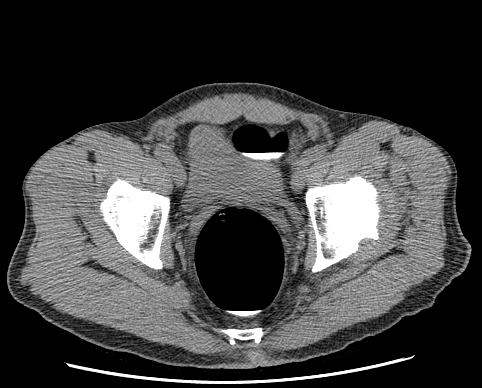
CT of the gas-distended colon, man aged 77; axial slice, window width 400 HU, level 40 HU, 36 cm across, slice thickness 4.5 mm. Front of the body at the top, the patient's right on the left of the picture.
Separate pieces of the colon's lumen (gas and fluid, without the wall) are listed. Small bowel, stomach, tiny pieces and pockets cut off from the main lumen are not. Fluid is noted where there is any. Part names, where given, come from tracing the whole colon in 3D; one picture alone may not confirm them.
Boxes give (left top right bottom), outlines (x y x y ...) and points (x y), in pixels.
The fluid lies against the back wall of the bowel, so the patient is supine (face up).
The slice lies about 12 cm below the top of the iliac crests. Colon lumen: 2 pieces.
Rectum, near the midline, at (196 209 282 315): 6.4 cm wide, a little fluid, tagged (870 HU), up to 4 mm deep, fluid at (228 310 258 315). Sigmoid colon, near the midline, at (236 127 282 156): 2.1 cm wide, 15% of it is fluid, contrast-tagged, about 710 HU, up to 5 mm deep, fluid at (245 150 278 156).